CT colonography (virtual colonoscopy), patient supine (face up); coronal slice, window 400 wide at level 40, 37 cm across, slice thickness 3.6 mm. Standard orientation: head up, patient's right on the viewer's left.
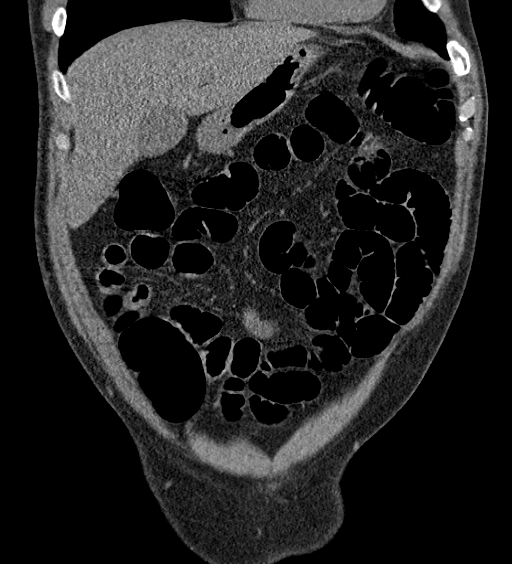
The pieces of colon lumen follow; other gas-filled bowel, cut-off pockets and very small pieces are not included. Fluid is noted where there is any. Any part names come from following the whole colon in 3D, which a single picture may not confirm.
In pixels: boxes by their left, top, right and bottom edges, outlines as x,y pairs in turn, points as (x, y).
7 separate pieces of colon lumen.
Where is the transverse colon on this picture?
On the patient's right, (l=115, t=172, r=173, b=229), 3.3 cm wide; on the patient's left, outline (402,79,421,85,416,95,422,94,425,89,432,94,434,99,430,106,435,114,442,112,440,102,451,105,452,120,447,127,448,136,445,139,439,142,418,139,394,126,397,119,395,114,388,119,384,116,387,105,383,104,379,108,377,97,369,102,375,81,386,81,386,87,391,89), 2.7 cm wide.
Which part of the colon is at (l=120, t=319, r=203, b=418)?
Cecum, 4.1 cm wide.
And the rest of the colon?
Cecum near the ascending colon, on the patient's right, (l=118, t=315, r=132, b=328), 0.6 cm wide.
Sigmoid colon, near the midline, (l=224, t=395, r=241, b=416), 0.8 cm wide.
Sigmoid colon, near the midline, (l=228, t=380, r=240, b=389), 0.7 cm wide.
Left colic (splenic) flexure, on the patient's left, (l=430, t=73, r=443, b=84), 0.8 cm wide.